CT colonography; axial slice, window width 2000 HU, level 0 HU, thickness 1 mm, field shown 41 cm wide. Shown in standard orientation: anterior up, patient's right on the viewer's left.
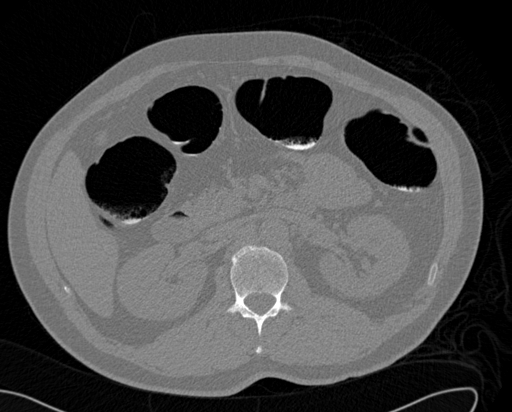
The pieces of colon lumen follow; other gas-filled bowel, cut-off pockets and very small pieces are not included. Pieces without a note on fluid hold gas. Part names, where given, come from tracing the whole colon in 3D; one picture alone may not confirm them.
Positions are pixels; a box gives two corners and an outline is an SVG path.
Position: supine (face up), as the fluid layers on the back side.
Height: about 10 cm above the top of the iliac crests. 5 separate pieces of colon lumen.
| Part | Side | Place | Width | Content |
| --- | --- | --- | --- | --- |
| colonic loop | on the patient's right | outline M132 137L147 138L164 148L172 156L175 168L168 182L160 179L166 189L160 203L146 209L143 219L129 224L127 217L131 212L139 213L135 206L127 212L123 208L120 213L115 206L114 209L106 207L105 202L99 205L87 191L86 176L107 149Z | 5.1 cm | under 5% fluid, tagged (410 HU), up to 7 mm deep, fluid at x1=127 y1=216 x2=143 y2=224 |
| colonic loop | on the patient's right | x1=148 y1=86 x2=221 y2=155 | 4.2 cm | gas, with bright residue at its wall |
| colonic loop | on the patient's left | x1=236 y1=76 x2=331 y2=149 | 5.0 cm | fluid fills about 10%, tagged bright, near 320 HU, up to 10 mm deep, fluid at x1=274 y1=137 x2=317 y2=149 |
| colonic loop | on the patient's left | outline M375 110L397 118L406 127V141L430 150L435 173L423 190H399L395 183L382 181L347 145L345 129L349 122Z | 4.2 cm | a little fluid, contrast-tagged, about 200 HU, up to 6 mm deep, fluid at x1=397 y1=185 x2=425 y2=191 |
| colonic loop | on the patient's left | x1=413 y1=129 x2=426 y2=141 | 0.6 cm | gas |